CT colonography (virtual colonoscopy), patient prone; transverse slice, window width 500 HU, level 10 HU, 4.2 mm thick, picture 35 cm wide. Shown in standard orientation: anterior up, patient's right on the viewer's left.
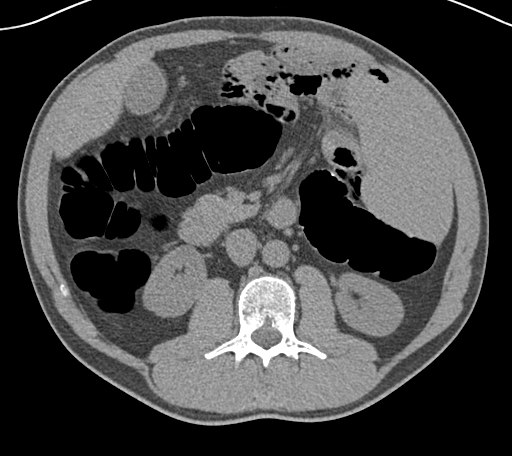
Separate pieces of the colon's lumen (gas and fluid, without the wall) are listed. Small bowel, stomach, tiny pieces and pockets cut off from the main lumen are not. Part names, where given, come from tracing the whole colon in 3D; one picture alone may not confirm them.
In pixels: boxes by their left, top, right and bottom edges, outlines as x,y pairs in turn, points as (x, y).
Level: about 8 cm above the iliac crests. The open lumen of the colon shows in 10 places.
| Part | Side | Place | Width | Content |
| --- | --- | --- | --- | --- |
| transverse colon | on the patient's right | (l=61, t=189, r=111, b=237) | 2.9 cm | gas-filled, no fluid |
| transverse colon | on the patient's right | (l=64, t=171, r=76, b=182) | 0.7 cm | gas only |
| ascending colon near the right colic (hepatic) flexure | on the patient's right | (l=72, t=252, r=148, b=295) | 2.0 cm | gas-filled, no fluid |
| transverse colon | on the patient's right | (l=86, t=162, r=109, b=186) | 0.9 cm | filled with gas |
| transverse colon | on the patient's right | (l=103, t=144, r=153, b=188) | 1.9 cm | no fluid |
| transverse colon near the right colic (hepatic) flexure | on the patient's right | outline (119,204,122,204,125,210,118,226,118,229,116,231,116,234,113,237,109,237,106,234,109,225,112,221,116,207) | 0.7 cm | gas only |
| ascending colon | on the patient's right | (l=118, t=295, r=130, b=309) | 0.6 cm | no fluid |
| transverse colon near the right colic (hepatic) flexure | on the patient's right | (l=121, t=211, r=137, b=234) | 0.8 cm | gas-filled, no fluid |
| transverse colon | on the patient's right | outline (224,107,234,107,237,112,247,108,269,117,272,152,259,165,224,172,217,155,212,168,198,142,209,175,198,182,189,169,187,173,194,184,190,191,178,195,163,192,158,183,159,164,154,161,154,174,148,142,156,153,158,141,164,140,169,150,169,137,177,131,182,134,186,122,196,131,192,118,197,110,209,108,209,120,214,123,215,108,222,117) | 3.8 cm | no fluid |
| descending colon | on the patient's left | outline (321,172,341,183,344,190,338,194,352,209,368,213,408,241,414,239,432,246,430,264,391,278,380,269,356,268,349,257,338,261,325,256,311,242,300,219,302,185) | 3.6 cm | no fluid |